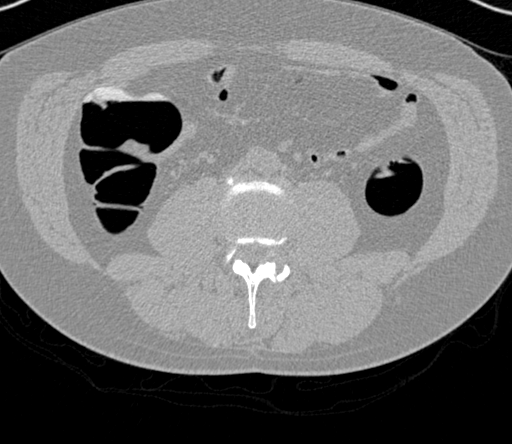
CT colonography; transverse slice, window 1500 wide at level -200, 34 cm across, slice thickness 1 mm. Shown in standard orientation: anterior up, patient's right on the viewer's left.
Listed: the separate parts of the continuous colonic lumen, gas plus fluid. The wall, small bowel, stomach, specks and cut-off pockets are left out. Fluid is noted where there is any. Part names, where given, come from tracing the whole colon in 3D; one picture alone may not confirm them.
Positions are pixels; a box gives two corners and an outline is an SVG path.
The fluid lies against the front wall of the bowel, so the patient is prone.
Level: about 3 cm above the top of the iliac crests. The open lumen of the colon shows in 4 places.
Cecum near the ascending colon, on the patient's right, at x1=80 y1=150 x2=155 y2=205: 2.3 cm wide. Cecum, on the patient's right, at x1=81 y1=88 x2=181 y2=152: 3.3 cm wide, 15% of it is fluid, tagged (280 HU), up to 11 mm deep, fluid at x1=83 y1=88 x2=99 y2=104 and x1=105 y1=88 x2=166 y2=103. Ascending colon near the cecum, on the patient's right, at x1=97 y1=208 x2=137 y2=232: 1.5 cm wide. Descending colon, on the patient's left, at x1=366 y1=162 x2=421 y2=215: 2.5 cm wide.
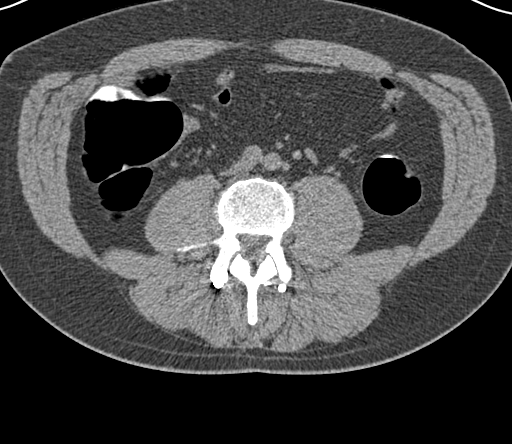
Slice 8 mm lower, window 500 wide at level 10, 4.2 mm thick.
The open lumen of the colon shows in 4 places.
Cecum near the ascending colon, on the patient's right, at outline M85 157L110 163L119 166L120 168L111 171L100 180H94L90 175L89 170L85 164Z: 1.2 cm wide. Cecum, on the patient's right, at x1=85 y1=87 x2=181 y2=162: 4.4 cm wide, 15% of it is fluid, tagged (290 HU), up to 11 mm deep, fluid at x1=89 y1=87 x2=163 y2=103. Cecum-ascending junction, on the patient's right, at x1=101 y1=169 x2=150 y2=209: 2.1 cm wide. Descending colon, on the patient's left, at x1=364 y1=159 x2=419 y2=213: 2.8 cm wide.
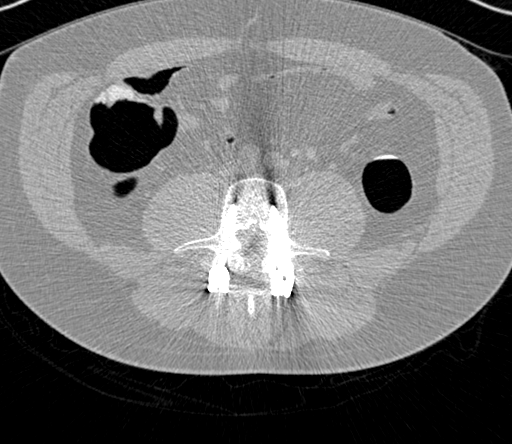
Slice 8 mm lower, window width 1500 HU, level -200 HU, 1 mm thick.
Colon lumen: 3 pieces.
Cecum, on the patient's right, at x1=89 y1=86 x2=176 y2=171: 4.3 cm wide, about 10% fluid, tagged (310 HU), up to 13 mm deep, fluid at x1=93 y1=86 x2=137 y2=105. Cecum-ascending junction, on the patient's right, at x1=115 y1=179 x2=134 y2=195: 0.8 cm wide. Descending colon near the sigmoid colon, on the patient's left, at x1=362 y1=160 x2=411 y2=212: 3.1 cm wide, gas, with bright residue at its wall.